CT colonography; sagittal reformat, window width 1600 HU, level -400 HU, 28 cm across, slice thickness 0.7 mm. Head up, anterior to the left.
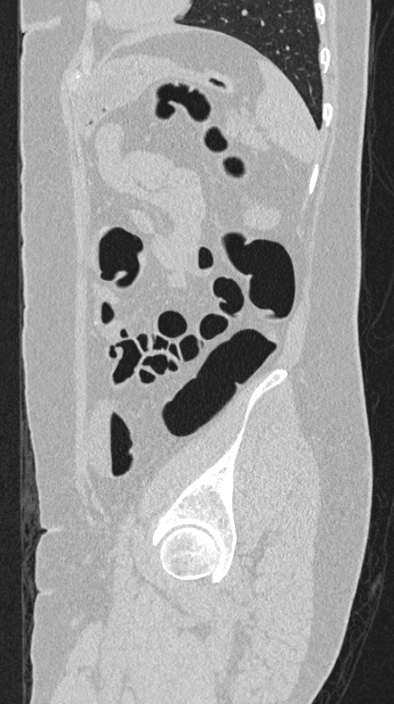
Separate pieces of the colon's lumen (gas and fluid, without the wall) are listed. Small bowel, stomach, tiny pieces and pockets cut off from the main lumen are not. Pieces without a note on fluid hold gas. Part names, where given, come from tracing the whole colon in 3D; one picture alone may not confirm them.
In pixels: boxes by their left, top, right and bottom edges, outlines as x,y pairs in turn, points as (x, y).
Position: prone (lying on the front), as the fluid layers on the anterior side.
The plane lies 9 cm left of the midline. 7 separate pieces of colon lumen.
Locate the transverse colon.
Outline (115,227,135,235,142,246,136,252,137,272,126,286,118,284,118,281,128,274,126,270,118,270,111,279,104,279,95,270,93,263,82,256,87,237,102,239), 2.8 cm wide, 20% of it is fluid, untagged (-10 HU), up to 15 mm deep, fluid at (l=82, t=237, r=102, b=272).
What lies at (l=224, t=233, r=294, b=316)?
Descending colon, 3.1 cm wide.
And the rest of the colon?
Sigmoid colon, (l=86, t=412, r=131, b=474), 2.8 cm wide, fluid fills about 55%, not tagged, about 30 HU, up to 20 mm deep, fluid at (l=86, t=412, r=113, b=474).
Splenic flexure, outline (168,84,172,85,174,88,184,85,188,93,195,90,201,94,209,106,206,117,202,120,201,118,197,120,181,102,172,99,168,100,167,104,174,109,173,112,166,117,159,116,157,114,157,107,160,100,158,92,162,86), 1.4 cm wide.
Descending colon near the sigmoid colon, outline (243,330,258,332,274,343,274,348,245,380,234,381,233,394,207,421,186,435,175,435,165,422,165,406,197,377,213,350), 2.9 cm wide.
Descending colon near the splenic flexure, (l=205, t=129, r=226, b=150), 1.2 cm wide.
Descending colon, (l=224, t=158, r=242, b=175), 1.0 cm wide.